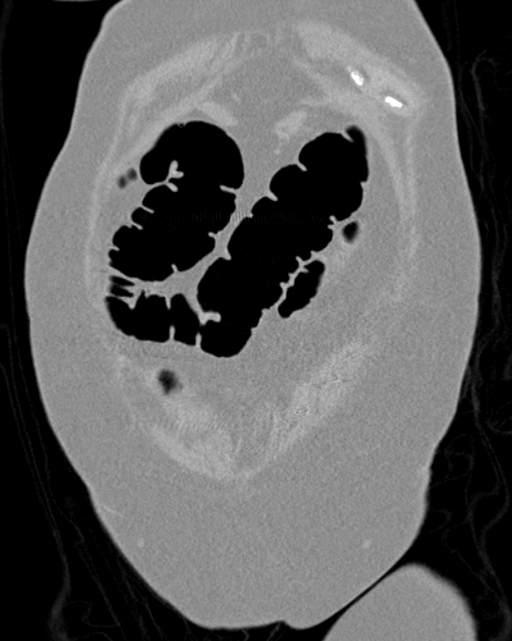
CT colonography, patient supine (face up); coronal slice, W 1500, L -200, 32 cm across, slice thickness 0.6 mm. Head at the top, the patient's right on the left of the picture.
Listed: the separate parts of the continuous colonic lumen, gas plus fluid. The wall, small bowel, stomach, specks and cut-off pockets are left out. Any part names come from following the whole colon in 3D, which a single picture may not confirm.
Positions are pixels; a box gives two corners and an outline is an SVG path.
3 separate pieces of colon lumen.
Colon, across the midline, at outline M353 128L362 136L367 169L359 182V205L348 217L328 216L330 240L320 250L312 248L307 259L294 257L297 266L278 283L277 300L261 308L236 353L204 350L198 330L194 343L175 339L173 324L164 341L118 327L107 298L133 310L143 292L145 298L163 297L167 310L180 294L200 326L219 322L221 313L204 310L198 298L209 267L219 258L232 259L230 239L243 219L253 217L258 201L278 200L270 184L279 170L296 165L306 171L299 156L307 143L325 133L353 142L348 132Z: 4.1 cm wide, filled with gas. Colon, on the patient's right, at outline M191 122L214 125L234 142L239 152L243 174L240 185L218 186L221 191L234 194V209L221 229L207 233L214 241L213 247L189 268L179 270L172 263V272L163 279L131 277L111 265L110 251L120 250L113 242L114 235L122 226L141 230L143 226L133 220V212L140 207L150 214L155 211L143 204L146 194L160 186L177 192L179 188L169 180L184 176L177 169L178 161L172 159L166 176L148 183L142 177L141 161L165 131L173 125L184 127Z: 3.8 cm wide, gas only. Colon, on the patient's right, at x1=111 y1=276 x2=132 y2=296: 0.5 cm wide, no fluid.